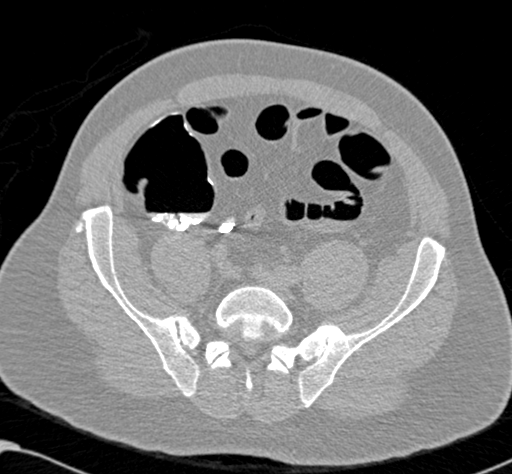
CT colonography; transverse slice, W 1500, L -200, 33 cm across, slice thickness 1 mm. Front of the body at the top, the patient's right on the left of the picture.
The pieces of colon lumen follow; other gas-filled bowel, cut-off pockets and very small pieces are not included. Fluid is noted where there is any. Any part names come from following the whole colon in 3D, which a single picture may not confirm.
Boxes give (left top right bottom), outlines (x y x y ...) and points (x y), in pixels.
The fluid lies against the back wall of the bowel, so the patient is supine (face up).
The slice lies about 4 cm below the top of the iliac crests. Colon lumen: 2 pieces.
1. Cecum, on the patient's right: outline (177 115 181 116 188 135 199 144 206 166 205 179 213 192 207 216 182 231 148 215 146 177 137 180 136 192 129 190 123 180 125 160 137 141 167 117); 4.2 cm wide; fluid fills about 10%, tagged (770 HU), up to 14 mm deep, fluid at (148 211 208 231).
2. Junction of the sigmoid and descending colon, on the patient's left: outline (361 133 379 143 389 157 387 163 375 165 369 169 369 173 377 175 375 178 368 178 359 174 342 159 339 147 341 139 344 136 351 137); 2.4 cm wide.